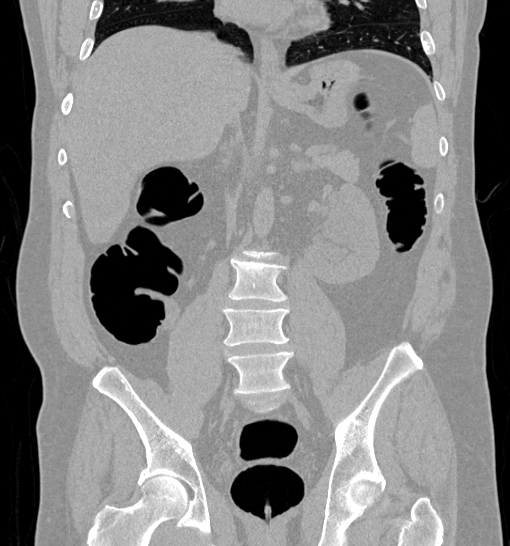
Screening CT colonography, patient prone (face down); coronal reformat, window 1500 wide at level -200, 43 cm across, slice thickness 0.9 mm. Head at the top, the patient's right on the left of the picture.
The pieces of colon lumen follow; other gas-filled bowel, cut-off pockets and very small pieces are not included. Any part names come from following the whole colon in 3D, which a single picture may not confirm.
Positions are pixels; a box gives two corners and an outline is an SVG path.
6 separate pieces of colon lumen.
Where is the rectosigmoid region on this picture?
Near the midline, x1=240 y1=420 x2=296 y2=459, 3.1 cm wide, gas-filled, no fluid.
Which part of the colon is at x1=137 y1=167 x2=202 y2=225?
Right colic (hepatic) flexure, 3.7 cm wide, gas only.
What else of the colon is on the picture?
Cecum near the ascending colon, on the patient's right, outline M137 226L152 232L179 258L181 271L166 266L167 272L177 279L170 294L140 286L133 289L135 296L147 295L161 302L164 313L154 335L134 344L118 339L97 316L91 271L96 260L101 255L107 257L108 249L116 244L125 257V247L137 256L139 253L126 242Z, 4.1 cm wide, filled with gas.
Rectum, near the midline, x1=231 y1=465 x2=303 y2=518, 3.2 cm wide, no fluid.
Descending colon running into the left colic (splenic) flexure, on the patient's left, x1=355 y1=95 x2=366 y2=108, 0.8 cm wide, gas-filled, no fluid.
Descending colon, on the patient's left, outline M399 163L411 169L422 180V183H413V190H423L422 199L426 212L423 215L424 223L420 226L421 233L403 251L397 249L404 244L392 241L387 230L390 209L386 202L393 197L381 194L376 184L377 179L384 176L381 171Z, 3.0 cm wide, filled with gas.